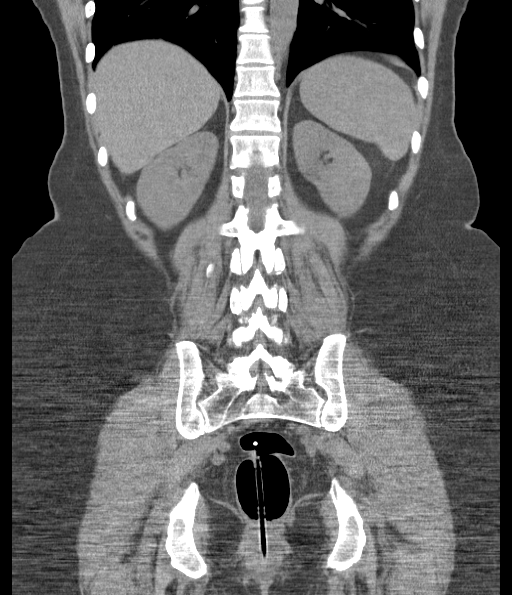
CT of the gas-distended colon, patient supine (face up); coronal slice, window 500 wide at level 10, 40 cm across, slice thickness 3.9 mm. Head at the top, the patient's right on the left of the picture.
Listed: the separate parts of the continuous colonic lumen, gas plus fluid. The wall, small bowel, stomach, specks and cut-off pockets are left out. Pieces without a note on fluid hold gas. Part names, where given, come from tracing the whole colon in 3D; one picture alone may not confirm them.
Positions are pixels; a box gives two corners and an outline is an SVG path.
2 separate pieces of colon lumen.
Rectum, near the midline, at x1=237 y1=461 x2=256 y2=516: 1.4 cm wide. Rectum, near the midline, at outline M253 433L278 435L292 452L290 454L273 450L263 455L264 458L274 457L283 467L287 479V502L283 511L275 517L267 518L270 516L265 505L263 460L261 454L258 453L259 441L253 440L250 444L251 449H245L242 446L241 439Z: 1.8 cm wide.